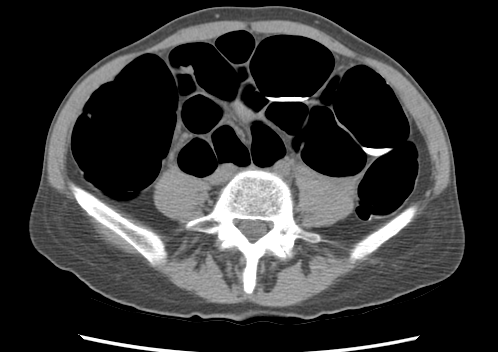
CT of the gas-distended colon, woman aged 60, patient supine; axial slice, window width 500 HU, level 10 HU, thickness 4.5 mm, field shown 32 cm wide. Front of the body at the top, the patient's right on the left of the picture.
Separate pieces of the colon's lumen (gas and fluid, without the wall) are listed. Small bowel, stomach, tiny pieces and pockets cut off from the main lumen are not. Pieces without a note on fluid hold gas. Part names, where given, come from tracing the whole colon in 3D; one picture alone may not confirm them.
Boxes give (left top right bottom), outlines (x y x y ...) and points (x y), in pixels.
Level: about 1 cm below the iliac crests. 5 separate pieces of colon lumen.
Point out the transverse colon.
On the patient's left, (251 36 333 100), 4.2 cm wide, a little fluid, tagged bright, near 1760 HU, up to 3 mm deep, fluid at (275 96 305 100); on the patient's left, (335 66 408 153), 3.7 cm wide, under 5% fluid, contrast-tagged, about 1430 HU, up to 5 mm deep, fluid at (364 146 387 153).
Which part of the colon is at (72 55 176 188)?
Ascending colon near the cecum, 4.2 cm wide.
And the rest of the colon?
Sigmoid colon, on the patient's left, outline (320 108 330 111 335 125 363 153 364 163 356 172 331 175 315 169 303 159 311 113), 3.0 cm wide.
Sigmoid-descending junction, on the patient's left, outline (407 143 415 150 413 159 416 162 416 172 412 187 396 207 381 212 376 203 360 196 359 186 377 160), 3.0 cm wide.